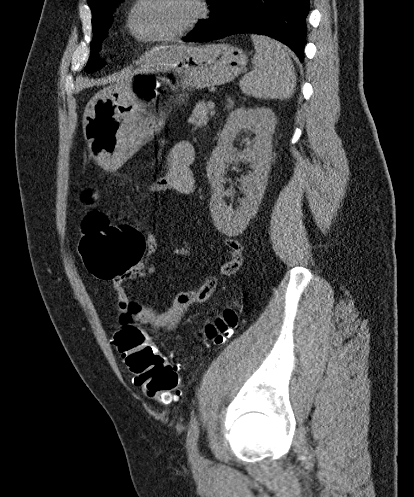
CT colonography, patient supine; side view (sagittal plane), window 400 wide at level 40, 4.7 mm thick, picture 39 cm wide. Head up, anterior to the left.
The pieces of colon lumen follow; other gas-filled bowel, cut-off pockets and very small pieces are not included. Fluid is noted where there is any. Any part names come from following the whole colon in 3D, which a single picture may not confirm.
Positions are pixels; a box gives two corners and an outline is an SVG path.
The plane lies 8 cm left of the midline. 5 separate pieces of colon lumen.
| Part | Place | Width | Content |
| --- | --- | --- | --- |
| colonic loop | x1=79 y1=227 x2=143 y2=278 | 3.6 cm | gas |
| colonic loop | x1=84 y1=214 x2=105 y2=231 | 1.4 cm | gas |
| colonic loop | x1=115 y1=330 x2=143 y2=351 | 1.6 cm | gas |
| colonic loop | outline M149 347L155 349V352L152 354L161 360L160 366L162 368L169 366L170 368L168 370L171 373H175L177 379L172 387L149 388L150 383L156 376L155 371L145 377L139 384L134 382L135 377L142 380L144 377L141 375L152 370L158 363L152 362L143 369L135 371L131 369L132 366L130 364H127L126 359Z | 1.7 cm | a little fluid, tagged bright, near 520 HU, up to 5 mm deep, fluid at x1=151 y1=347 x2=155 y2=353 |
| colonic loop | x1=225 y1=311 x2=235 y2=324 | 0.9 cm | gas |